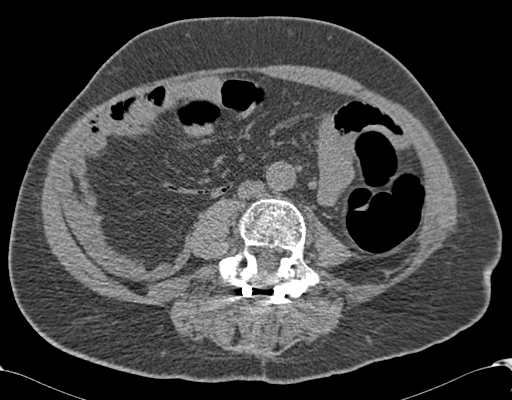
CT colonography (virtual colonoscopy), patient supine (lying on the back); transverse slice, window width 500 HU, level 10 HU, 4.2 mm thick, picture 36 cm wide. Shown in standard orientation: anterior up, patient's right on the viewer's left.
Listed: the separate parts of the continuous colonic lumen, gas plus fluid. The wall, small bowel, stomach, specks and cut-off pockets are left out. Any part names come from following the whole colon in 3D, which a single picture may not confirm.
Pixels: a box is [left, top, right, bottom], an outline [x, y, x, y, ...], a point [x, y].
Height: about 1 cm above the top of the iliac crests. Colon lumen: 4 pieces.
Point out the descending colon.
On the patient's left, outline [405, 177, 412, 178, 422, 194, 415, 227, 387, 249, 373, 251, 361, 247, 349, 229, 349, 215, 369, 211, 379, 194, 394, 196, 398, 181], 3.2 cm wide, no fluid; on the patient's left, [350, 190, 368, 206], 1.0 cm wide, gas-filled, no fluid; descending colon near the sigmoid colon, on the patient's left, [358, 133, 394, 184], 2.3 cm wide, filled with gas.
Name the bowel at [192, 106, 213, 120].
Sigmoid colon, 0.8 cm wide, no fluid.
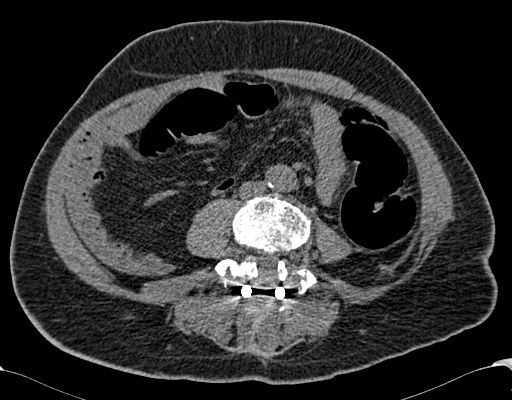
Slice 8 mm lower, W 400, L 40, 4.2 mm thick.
2 separate pieces of colon lumen.
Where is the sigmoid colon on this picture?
On the patient's right, outline [193, 91, 209, 92, 226, 99, 232, 106, 231, 113, 220, 126, 194, 133, 187, 133, 179, 128, 177, 135, 163, 121, 161, 127, 171, 137, 171, 142, 160, 149, 153, 146, 146, 149, 144, 135, 149, 127, 156, 121, 160, 122, 160, 115, 177, 99], 2.8 cm wide, gas only.
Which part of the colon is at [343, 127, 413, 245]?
Descending colon near the sigmoid colon, 3.0 cm wide, filled with gas.
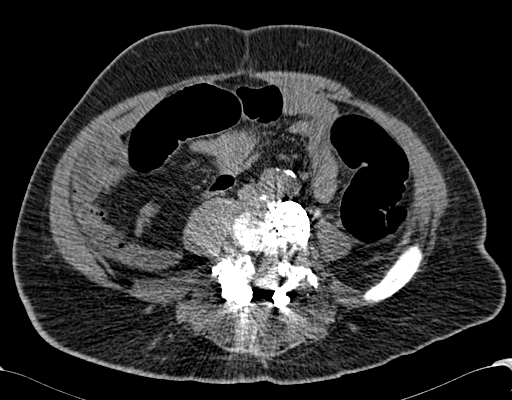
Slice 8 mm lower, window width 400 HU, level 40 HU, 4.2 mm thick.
3 separate pieces of colon lumen.
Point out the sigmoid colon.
On the patient's right, outline [204, 84, 235, 98, 238, 118, 215, 131, 187, 135, 183, 139, 177, 136, 176, 146, 158, 165, 136, 168, 132, 164, 131, 146, 139, 124, 164, 100, 186, 88], 3.4 cm wide, no fluid.
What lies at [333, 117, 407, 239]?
Descending colon near the sigmoid colon, 3.1 cm wide, no fluid.
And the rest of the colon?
Descending colon, on the patient's left, [388, 210, 402, 230], 0.7 cm wide, gas-filled, no fluid.